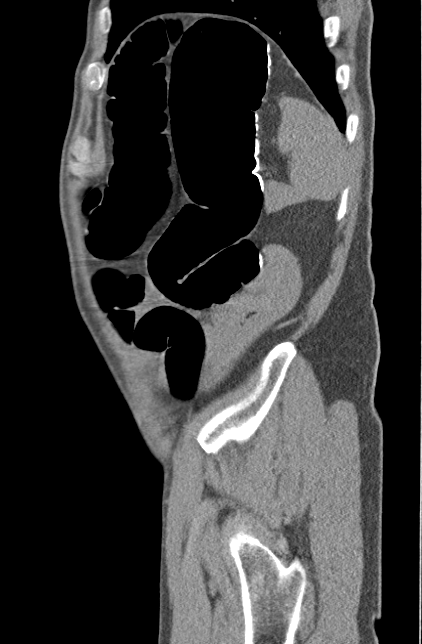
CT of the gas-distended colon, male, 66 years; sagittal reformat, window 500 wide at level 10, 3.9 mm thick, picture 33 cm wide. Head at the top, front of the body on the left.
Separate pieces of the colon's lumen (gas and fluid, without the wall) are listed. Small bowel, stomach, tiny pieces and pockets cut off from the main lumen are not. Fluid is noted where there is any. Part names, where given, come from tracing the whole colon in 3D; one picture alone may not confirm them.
Positions are pixels; a box gives two corners and an outline is an SVG path.
Patient supine (face up): fluid settles along the back wall.
The plane lies 11 cm left of the midline. Colon lumen: 4 pieces.
Loop of colon at x1=84 y1=190 x2=99 y2=209: 0.9 cm wide. Loop of colon at outline M159 22L163 24L167 46L149 62L151 68L163 66L165 95L160 112L165 121L155 133L164 137L167 147L168 161L163 173L169 186L168 197L130 252L103 257L92 252L88 239L92 214L103 205L116 163L115 121L108 105L117 96L109 93L110 71L117 65L122 50L133 42V35L146 25Z: 4.5 cm wide. Loop of colon at x1=149 y1=19 x2=266 y2=306: 7.0 cm wide, a little fluid, tagged (460 HU), fluid at x1=251 y1=134 x2=263 y2=191 and x1=258 y1=255 x2=262 y2=265. Loop of colon at x1=168 y1=24 x2=176 y2=38: 0.7 cm wide.